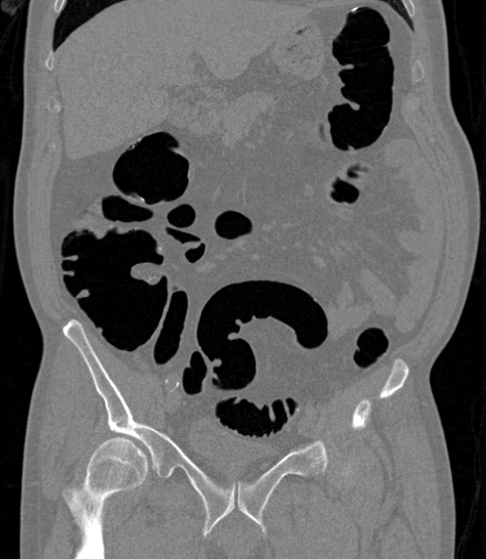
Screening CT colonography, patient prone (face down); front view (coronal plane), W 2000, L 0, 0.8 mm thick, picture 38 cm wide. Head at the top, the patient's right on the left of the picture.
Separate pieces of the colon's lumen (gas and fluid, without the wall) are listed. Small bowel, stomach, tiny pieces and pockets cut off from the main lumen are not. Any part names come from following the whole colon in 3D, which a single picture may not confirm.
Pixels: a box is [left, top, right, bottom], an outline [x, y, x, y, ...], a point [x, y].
Colon lumen: 7 pieces.
1. Cecum, on the patient's right: [62, 230, 166, 350]; 4.9 cm wide; gas only.
2. Transverse colon near the hepatic flexure, on the patient's right: [113, 132, 187, 204]; 4.2 cm wide; no fluid.
3. Sigmoid colon, near the midline: outline [257, 281, 289, 285, 307, 294, 325, 316, 326, 335, 318, 345, 307, 347, 298, 341, 291, 326, 270, 314, 252, 314, 247, 321, 235, 318, 238, 331, 228, 333, 226, 338, 248, 344, 254, 374, 242, 387, 223, 388, 213, 382, 220, 382, 214, 368, 220, 367, 222, 360, 211, 360, 199, 344, 201, 314, 221, 289]; 2.8 cm wide; filled with gas.
4. Sigmoid colon, near the midline: [216, 398, 286, 435]; 2.3 cm wide; no fluid.
5. Sigmoid colon, on the patient's left: [287, 398, 294, 414]; 0.5 cm wide; gas-filled, no fluid.
6. Left colic (splenic) flexure running into the transverse colon, on the patient's left: [328, 8, 392, 149]; 3.4 cm wide; gas-filled, no fluid.
7. Sigmoid-descending junction, on the patient's left: [354, 329, 387, 367]; 2.1 cm wide; gas only.